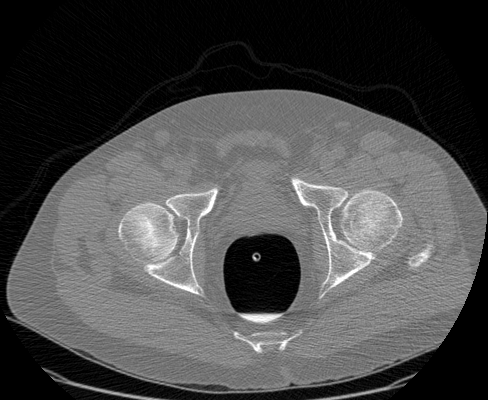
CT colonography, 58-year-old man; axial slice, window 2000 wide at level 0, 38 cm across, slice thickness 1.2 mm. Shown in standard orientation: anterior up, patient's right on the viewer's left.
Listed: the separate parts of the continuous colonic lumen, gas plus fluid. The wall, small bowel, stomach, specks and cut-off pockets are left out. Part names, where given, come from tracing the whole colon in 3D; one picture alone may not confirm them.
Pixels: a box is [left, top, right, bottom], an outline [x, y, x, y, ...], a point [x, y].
Position: supine (lying on the back), as the fluid layers on the back side.
Height: about 14 cm below the top of the iliac crests. The open lumen of the colon shows in one place.
Rectum, near the midline, at [224, 235, 299, 322]: 5.8 cm wide, about 5% fluid, tagged (810 HU), up to 9 mm deep, fluid at [237, 311, 283, 322].